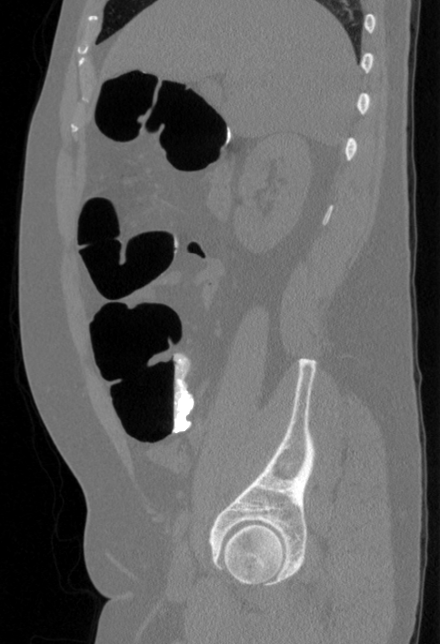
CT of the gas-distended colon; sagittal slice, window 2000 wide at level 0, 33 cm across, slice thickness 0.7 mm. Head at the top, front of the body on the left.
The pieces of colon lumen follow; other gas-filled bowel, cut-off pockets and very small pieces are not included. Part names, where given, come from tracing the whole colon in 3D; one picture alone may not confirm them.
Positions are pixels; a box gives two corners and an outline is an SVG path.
Position: supine (face up), as the fluid layers on the posterior side.
The plane lies 7 cm right of the midline. 4 separate pieces of colon lumen.
| Part | Place | Width | Content |
| --- | --- | --- | --- |
| transverse colon | outline M94 198L107 200L114 211L118 234L113 239L120 244L117 261L120 266L126 262L127 246L135 237L157 231L177 241L176 252L162 271L118 298H108L100 292L80 253L90 244L79 243L80 215Z | 3.2 cm | a little fluid, tagged (200 HU), up to 4 mm deep, fluid at x1=172 y1=237 x2=177 y2=254 |
| cecum | x1=90 y1=303 x2=194 y2=442 | 5.2 cm | about 15% fluid, tagged bright, near 1060 HU, up to 21 mm deep, fluid at x1=167 y1=356 x2=194 y2=433 |
| transverse colon | x1=96 y1=71 x2=156 y2=140 | 3.4 cm | gas-filled, no fluid |
| transverse colon running into the hepatic flexure | outline M164 81L195 93L230 130V138L218 147L215 160L201 168L180 169L173 165L160 140L165 123L161 122L154 130L146 125Z | 4.3 cm | a little fluid, tagged bright, near 590 HU, up to 6 mm deep, fluid at x1=223 y1=128 x2=230 y2=143 |